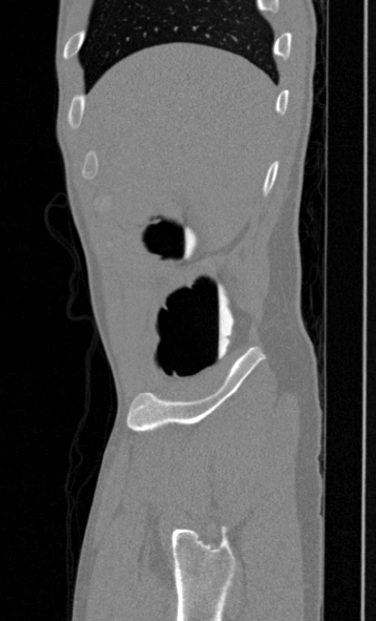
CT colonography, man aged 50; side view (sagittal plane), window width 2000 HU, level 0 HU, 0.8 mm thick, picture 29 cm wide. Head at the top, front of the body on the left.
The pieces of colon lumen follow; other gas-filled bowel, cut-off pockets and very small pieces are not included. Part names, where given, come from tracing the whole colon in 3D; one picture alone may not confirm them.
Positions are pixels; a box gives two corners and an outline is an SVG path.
The fluid lies against the posterior wall of the bowel, so the patient is supine (lying on the back).
The plane lies 12 cm right of the midline. The open lumen of the colon shows in 2 places.
Ascending colon at x1=144 y1=221 x2=193 y2=257: 2.5 cm wide, fluid fills about 10%, tagged (820 HU), up to 8 mm deep, fluid at x1=183 y1=231 x2=193 y2=253. Cecum at x1=157 y1=277 x2=234 y2=375: 5.3 cm wide, about 15% fluid, tagged bright, near 870 HU, up to 15 mm deep, fluid at x1=215 y1=288 x2=234 y2=362.